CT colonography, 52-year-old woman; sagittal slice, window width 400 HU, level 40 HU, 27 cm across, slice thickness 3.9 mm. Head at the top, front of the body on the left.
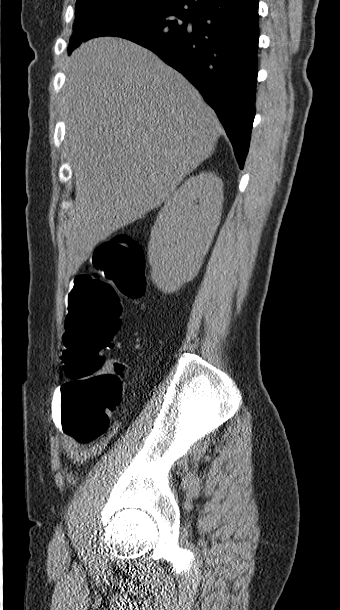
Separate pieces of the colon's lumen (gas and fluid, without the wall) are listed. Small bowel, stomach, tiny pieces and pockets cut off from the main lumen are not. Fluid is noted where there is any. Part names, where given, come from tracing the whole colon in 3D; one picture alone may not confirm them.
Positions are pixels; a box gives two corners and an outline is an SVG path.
Patient prone (face down): fluid settles along the front wall.
The plane lies 7 cm right of the midline. Colon lumen: 3 pieces.
| Part | Place | Width | Content |
| --- | --- | --- | --- |
| cecum | x1=52 y1=376 x2=120 y2=440 | 3.9 cm | fluid fills about 10%, tagged (1020 HU), up to 9 mm deep, fluid at x1=52 y1=387 x2=63 y2=430 |
| ascending colon near the cecum | outline M83 275L108 285L117 298L113 302L120 306V312L109 316L118 325L107 343L112 345L107 344L96 352L100 360L97 367L91 373L74 377L67 373L64 366L71 365L60 360L64 359L60 354L69 350L63 338L70 313L69 295L75 279Z | 3.5 cm | gas-filled; some tagged residue lies along the wall |
| hepatic flexure | x1=93 y1=244 x2=144 y2=297 | 2.5 cm | gas |